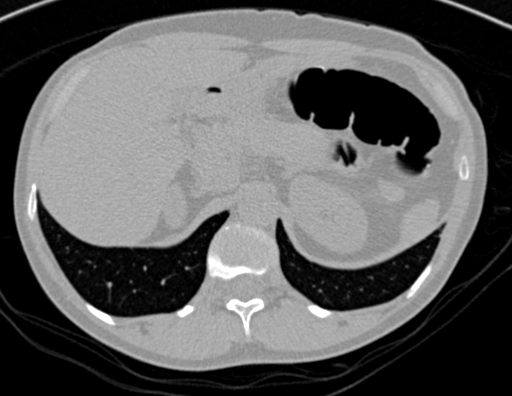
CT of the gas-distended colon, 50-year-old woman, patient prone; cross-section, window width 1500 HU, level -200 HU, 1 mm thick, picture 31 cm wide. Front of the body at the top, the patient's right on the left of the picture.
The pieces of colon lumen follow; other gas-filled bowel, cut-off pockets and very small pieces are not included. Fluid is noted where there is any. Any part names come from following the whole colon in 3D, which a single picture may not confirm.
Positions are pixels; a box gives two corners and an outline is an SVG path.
Height: about 14 cm above the iliac crests. The open lumen of the colon shows in one place.
1. Left colic (splenic) flexure running into the transverse colon, on the patient's left: outline M308 69L364 73L393 83L414 96L433 116L439 132L437 143L423 155L427 161L424 166L416 171L399 159L398 153L406 154L408 135L399 144L388 145H383L380 138L375 143L359 138L352 127V110L343 128L320 126L314 121L313 111L308 118L301 117L291 99L290 87Z; 3.4 cm wide.